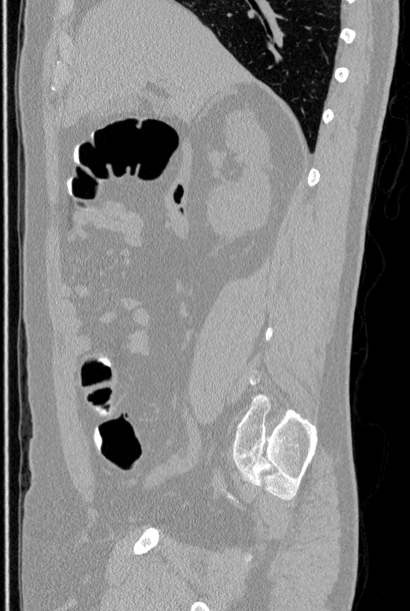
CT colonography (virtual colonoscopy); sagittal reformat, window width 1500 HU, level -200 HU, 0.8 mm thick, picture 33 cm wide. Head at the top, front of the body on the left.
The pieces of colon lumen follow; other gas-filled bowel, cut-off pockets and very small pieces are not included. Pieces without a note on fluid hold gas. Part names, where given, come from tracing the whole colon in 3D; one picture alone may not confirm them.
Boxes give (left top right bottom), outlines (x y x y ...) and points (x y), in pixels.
The fluid lies against the front wall of the bowel, so the patient is prone.
The plane lies 5 cm right of the midline. 5 separate pieces of colon lumen.
| Part | Place | Width | Content |
| --- | --- | --- | --- |
| transverse colon | outline (78 167 96 183 96 185 94 186 94 196 92 198 82 198 75 196 70 194 68 190 68 180 78 178) | 1.7 cm | fluid fills about 15%, contrast-tagged, about 700 HU, up to 6 mm deep, fluid at (67 179 73 195) |
| transverse colon near the hepatic flexure | (80 119 177 179) | 3.5 cm | gas, with bright residue at its wall |
| sigmoid colon | (81 361 110 385) | 1.6 cm | gas-filled; some tagged residue lies along the wall |
| sigmoid colon | (88 388 110 403) | 1.1 cm | gas |
| sigmoid colon | outline (122 415 124 420 131 426 140 448 139 455 128 468 121 467 103 453 100 453 94 439 96 428) | 3.0 cm | fluid fills about 10%, tagged bright, near 750 HU, up to 7 mm deep, fluid at (94 429 102 451) |